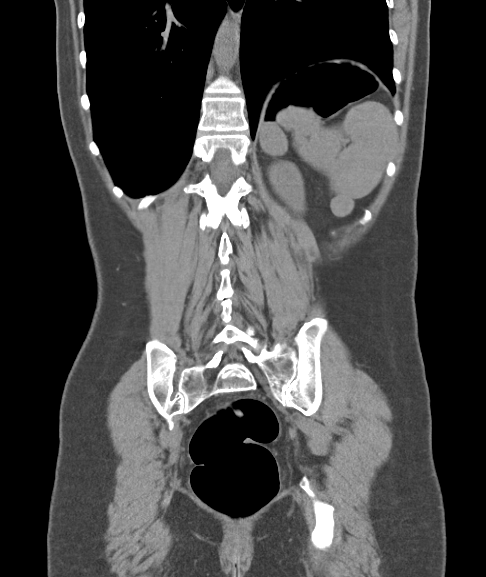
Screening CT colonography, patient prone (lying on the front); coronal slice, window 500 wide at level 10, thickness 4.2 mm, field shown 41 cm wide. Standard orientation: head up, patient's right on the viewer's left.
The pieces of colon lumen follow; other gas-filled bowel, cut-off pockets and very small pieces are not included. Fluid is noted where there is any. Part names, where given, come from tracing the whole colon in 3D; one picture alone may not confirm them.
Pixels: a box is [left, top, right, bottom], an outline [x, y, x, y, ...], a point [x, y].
Colon lumen: one piece.
Loop of colon, across the midline, at [190, 400, 278, 514]: 5.8 cm wide.